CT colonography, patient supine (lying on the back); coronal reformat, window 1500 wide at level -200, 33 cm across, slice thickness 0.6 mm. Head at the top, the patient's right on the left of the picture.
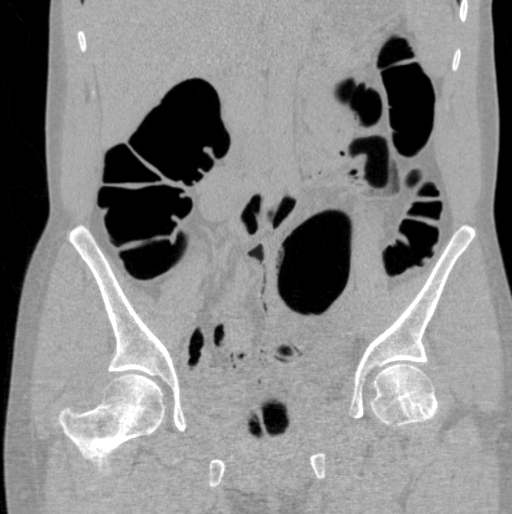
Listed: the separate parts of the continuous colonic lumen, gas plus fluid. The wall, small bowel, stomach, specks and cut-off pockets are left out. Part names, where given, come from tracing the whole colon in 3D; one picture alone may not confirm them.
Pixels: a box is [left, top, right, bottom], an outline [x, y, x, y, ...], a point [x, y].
The open lumen of the colon shows in 12 places.
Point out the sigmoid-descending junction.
On the patient's left, outline [404, 220, 421, 222, 436, 228, 436, 240, 430, 247, 431, 255, 421, 257, 420, 265, 413, 263, 398, 273, 390, 273, 387, 270, 384, 257, 387, 248, 396, 246, 397, 241, 407, 247, 410, 245, 408, 237, 400, 230], 1.6 cm wide, filled with gas; on the patient's left, [409, 202, 440, 219], 1.0 cm wide, gas-filled, no fluid; on the patient's left, [420, 185, 437, 195], 0.7 cm wide, gas-filled, no fluid.
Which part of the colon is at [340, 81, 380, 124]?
Sigmoid colon, 1.6 cm wide, no fluid.
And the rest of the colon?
Ascending colon, on the patient's right, [98, 186, 191, 245], 3.2 cm wide, gas only.
Ascending colon near the right colic (hepatic) flexure, on the patient's right, outline [118, 145, 125, 145, 142, 165, 159, 177, 159, 180, 104, 181, 106, 153], 2.0 cm wide, no fluid.
Ascending colon near the cecum, on the patient's right, outline [180, 235, 183, 239, 179, 255, 166, 270, 152, 277, 140, 278, 134, 276, 128, 270, 124, 259, 120, 255, 121, 252, 135, 250, 152, 242, 165, 240, 172, 246, 176, 244], 2.0 cm wide, gas only.
Right colic (hepatic) flexure running into the ascending colon, on the patient's right, outline [194, 79, 207, 82, 215, 91, 228, 145, 219, 157, 212, 146, 204, 145, 201, 150, 212, 164, 208, 170, 197, 167, 201, 176, 188, 185, 182, 179, 174, 180, 163, 174, 129, 141, 169, 91], 4.1 cm wide, no fluid.
Rectum, near the midline, [264, 404, 286, 432], 1.3 cm wide, gas only.
Sigmoid colon, on the patient's left, [279, 211, 349, 313], 4.2 cm wide, filled with gas.
Splenic flexure, on the patient's left, outline [392, 39, 404, 40, 406, 42, 406, 45, 409, 47, 412, 56, 410, 56, 409, 58, 403, 58, 393, 61, 392, 63, 385, 66, 379, 66, 378, 61, 381, 51, 387, 42], 1.4 cm wide, filled with gas.
Descending colon near the splenic flexure, on the patient's left, [381, 64, 433, 155], 2.9 cm wide, gas-filled, no fluid.